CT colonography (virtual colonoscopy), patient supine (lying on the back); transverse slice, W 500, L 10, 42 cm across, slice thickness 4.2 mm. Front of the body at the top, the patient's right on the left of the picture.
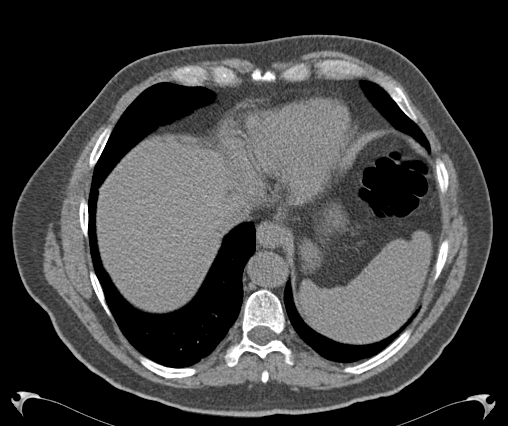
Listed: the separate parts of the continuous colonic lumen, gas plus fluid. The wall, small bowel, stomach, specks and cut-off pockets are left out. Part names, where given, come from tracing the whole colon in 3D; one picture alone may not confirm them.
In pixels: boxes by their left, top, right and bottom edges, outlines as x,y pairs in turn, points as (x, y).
Level: about 20 cm above the top of the iliac crests. One piece of colon lumen.
1. Left colic (splenic) flexure, on the patient's left: outline (382,159,391,161,409,173,420,175,425,181,425,191,422,194,408,191,417,199,417,203,405,214,397,215,386,201,384,204,389,212,387,213,364,195,364,191,370,193,374,191,364,183,365,172,372,168,378,169,378,161); 3.0 cm wide; filled with gas.